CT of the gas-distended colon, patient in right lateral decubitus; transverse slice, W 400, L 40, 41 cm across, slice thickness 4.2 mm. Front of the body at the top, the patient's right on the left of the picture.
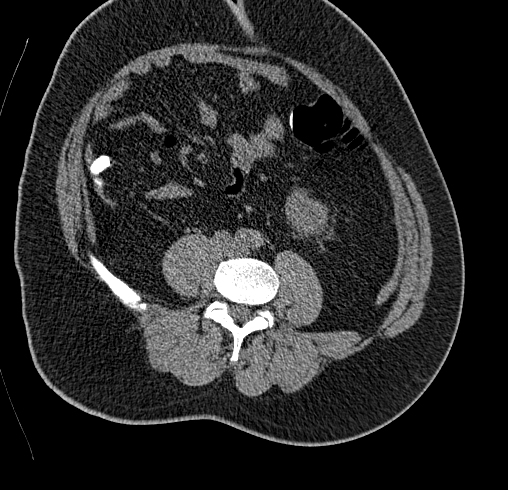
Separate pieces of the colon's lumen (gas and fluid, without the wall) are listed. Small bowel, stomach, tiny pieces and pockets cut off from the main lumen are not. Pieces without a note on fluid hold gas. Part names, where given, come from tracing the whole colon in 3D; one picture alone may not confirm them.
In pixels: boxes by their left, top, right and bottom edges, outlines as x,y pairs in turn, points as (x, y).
Level: at the top of the iliac crests. One piece of colon lumen.
1. Descending colon near the sigmoid colon, on the patient's left: outline (322,96,327,96,339,108,341,121,337,130,330,122,330,119,326,118,319,128,324,130,328,136,323,136,318,143,311,145,294,131,294,111,299,107,311,110,318,105); 2.2 cm wide; gas, with bright residue at its wall.